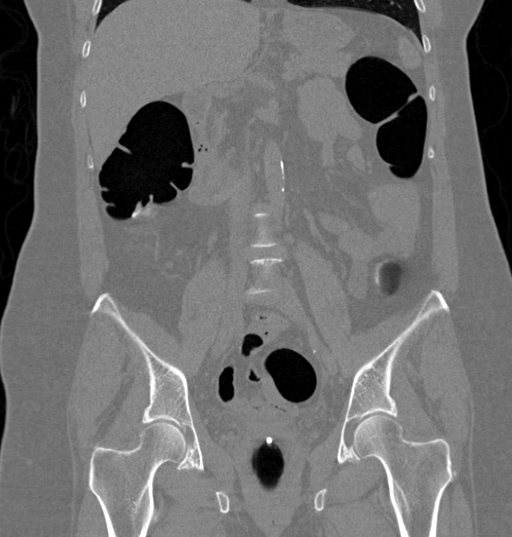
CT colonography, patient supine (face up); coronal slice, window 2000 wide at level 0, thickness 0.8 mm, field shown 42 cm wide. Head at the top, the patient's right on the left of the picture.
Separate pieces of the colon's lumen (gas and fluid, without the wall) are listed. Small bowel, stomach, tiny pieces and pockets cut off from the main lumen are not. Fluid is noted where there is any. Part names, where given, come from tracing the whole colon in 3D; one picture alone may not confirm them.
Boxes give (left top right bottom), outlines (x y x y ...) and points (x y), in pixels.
Colon lumen: 5 pieces.
| Part | Side | Place | Width | Content |
| --- | --- | --- | --- | --- |
| right colic (hepatic) flexure running into the ascending colon | on the patient's right | (99 101 193 217) | 5.0 cm | gas |
| rectum | near the midline | (256 445 282 483) | 2.1 cm | gas |
| upper rectum or lowest sigmoid colon | - | (266 349 315 402) | 3.3 cm | gas |
| descending colon | on the patient's left | outline (361 58 382 59 405 74 416 90 407 96 405 105 418 96 423 99 426 121 421 159 410 176 392 172 390 168 394 165 383 159 377 146 380 127 398 117 405 105 372 122 356 111 348 96 347 73) | 4.7 cm | gas |
| descending colon near the sigmoid colon | on the patient's left | (377 261 400 286) | 1.8 cm | both gas and fluid |